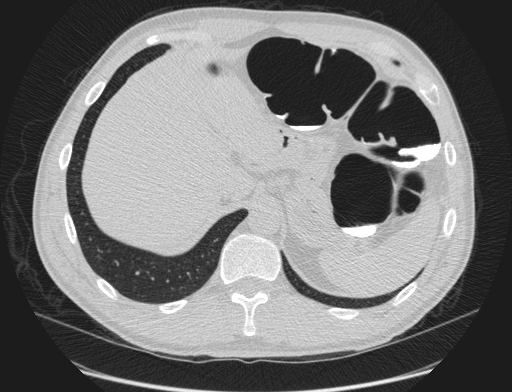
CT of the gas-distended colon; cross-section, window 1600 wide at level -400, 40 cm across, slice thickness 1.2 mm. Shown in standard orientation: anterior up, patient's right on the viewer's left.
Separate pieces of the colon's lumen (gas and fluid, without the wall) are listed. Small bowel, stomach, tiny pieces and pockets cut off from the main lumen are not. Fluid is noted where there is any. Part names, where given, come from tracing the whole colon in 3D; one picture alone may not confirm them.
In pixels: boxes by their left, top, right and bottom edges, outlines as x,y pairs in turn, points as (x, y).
The fluid lies against the back wall of the bowel, so the patient is supine (face up).
Height: about 17 cm above the iliac crests. Colon lumen: 5 pieces.
| Part | Side | Place | Width | Content |
| --- | --- | --- | --- | --- |
| transverse colon | on the patient's left | outline (275,37,320,48,313,68,315,75,320,72,326,50,332,56,343,49,368,63,374,78,339,117,334,118,322,103,325,120,319,127,291,128,285,121,289,113,271,110,266,98,273,95,253,82,247,67,252,48) | 4.5 cm | under 5% fluid, tagged bright, near 900 HU, up to 5 mm deep, fluid at (l=289, t=125, r=319, b=130) |
| descending colon near the left colic (splenic) flexure | on the patient's left | (l=331, t=154, r=391, b=237) | 4.6 cm | about 10% fluid, tagged (1180 HU), up to 12 mm deep, fluid at (l=341, t=223, r=376, b=237) |
| left colic (splenic) flexure running into the transverse colon | on the patient's left | outline (378,82,383,82,386,88,378,111,391,103,396,87,411,90,428,110,439,137,439,149,433,157,414,166,400,166,373,150,386,146,395,148,398,143,393,135,386,139,378,131,379,139,365,141,363,136,357,139,349,130,349,120) | 3.4 cm | about 15% fluid, tagged bright, near 950 HU, up to 20 mm deep, fluid at (l=394, t=142, r=439, b=167) |
| left colic (splenic) flexure | on the patient's left | outline (402,188,417,196,419,200,412,211,408,212,401,209,400,214,397,211,397,209,399,207,399,193) | 1.4 cm | gas |
| left colic (splenic) flexure | on the patient's left | (l=404, t=174, r=422, b=191) | 1.1 cm | gas |